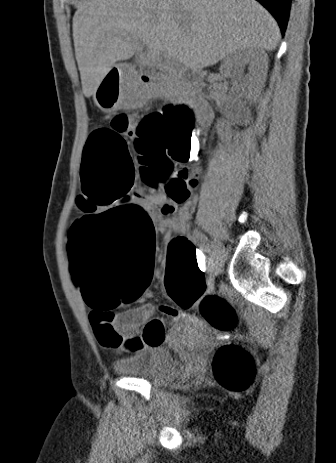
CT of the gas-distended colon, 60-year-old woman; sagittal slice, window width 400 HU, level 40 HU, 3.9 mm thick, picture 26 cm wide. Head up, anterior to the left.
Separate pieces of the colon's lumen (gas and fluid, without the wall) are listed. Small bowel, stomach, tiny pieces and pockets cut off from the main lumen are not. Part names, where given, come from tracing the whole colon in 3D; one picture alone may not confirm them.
In pixels: boxes by their left, top, right and bottom edges, outlines as x,y pairs in turn, points as (x, y).
The fluid lies against the back wall of the bowel, so the patient is supine (face up).
The plane lies 4 cm right of the midline. Colon lumen: 6 pieces.
1. Cecum: (l=69, t=205, r=154, b=308); 6.4 cm wide; gas-filled, no fluid.
2. Transverse colon: (l=81, t=129, r=133, b=203); 3.9 cm wide; filled with gas.
3. Transverse colon running into the hepatic flexure: outline (170,108,182,109,187,113,190,132,197,138,196,158,175,159,169,154,166,145,163,152,169,166,160,177,149,181,144,176,143,168,152,167,141,162,141,157,145,158,147,155,141,153,137,147,137,141,143,138,138,135,139,127,147,117,157,114,168,125,170,122,165,113); 2.3 cm wide; fluid fills about 10%, contrast-tagged, about 1080 HU, up to 10 mm deep, fluid at (l=186, t=134, r=198, b=160).
4. Sigmoid colon: (l=165, t=238, r=204, b=306); 3.0 cm wide; 10% of it is fluid, tagged bright, near 1610 HU, up to 9 mm deep, fluid at (l=194, t=249, r=204, b=270).
5. Sigmoid colon: (l=202, t=299, r=233, b=328); 1.8 cm wide; no fluid.
6. Rectum: (l=214, t=346, r=252, b=388); 2.8 cm wide; no fluid.